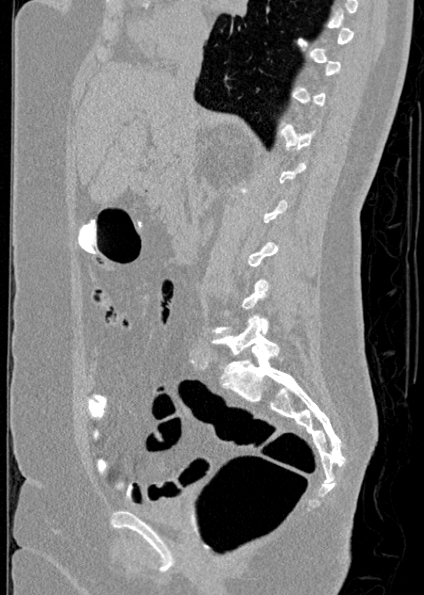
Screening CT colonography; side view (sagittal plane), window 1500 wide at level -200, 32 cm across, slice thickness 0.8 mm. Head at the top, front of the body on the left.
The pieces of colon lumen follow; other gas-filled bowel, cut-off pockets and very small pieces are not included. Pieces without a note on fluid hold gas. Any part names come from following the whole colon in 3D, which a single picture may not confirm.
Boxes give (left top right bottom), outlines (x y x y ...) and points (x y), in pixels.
Position: prone (face down), as the fluid layers on the anterior side.
The plane lies 2 cm right of the midline. The open lumen of the colon shows in 4 places.
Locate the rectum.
Outline (243 456 260 457 294 472 306 480 306 486 276 527 219 552 204 541 200 530 194 530 189 503 198 501 204 487 223 466), 5.9 cm wide, a little fluid, about 170 HU, up to 8 mm deep, fluid at (189 502 199 531); rectum near the sigmoid colon, outline (286 433 291 433 302 439 310 449 314 464 312 471 308 472 294 465 274 459 262 451 264 447), 2.2 cm wide.
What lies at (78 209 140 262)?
Transverse colon, 3.3 cm wide, 25% of it is fluid, contrast-tagged, about 850 HU, up to 18 mm deep, fluid at (78 218 101 254).
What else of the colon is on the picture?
Sigmoid colon near the rectum, outline (184 381 198 381 213 395 220 397 227 407 240 408 250 414 252 419 264 421 274 430 257 445 254 442 237 444 233 439 219 437 214 424 197 418 180 396 179 387), 2.4 cm wide.